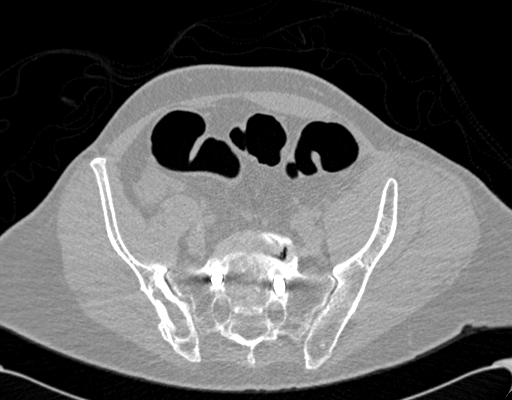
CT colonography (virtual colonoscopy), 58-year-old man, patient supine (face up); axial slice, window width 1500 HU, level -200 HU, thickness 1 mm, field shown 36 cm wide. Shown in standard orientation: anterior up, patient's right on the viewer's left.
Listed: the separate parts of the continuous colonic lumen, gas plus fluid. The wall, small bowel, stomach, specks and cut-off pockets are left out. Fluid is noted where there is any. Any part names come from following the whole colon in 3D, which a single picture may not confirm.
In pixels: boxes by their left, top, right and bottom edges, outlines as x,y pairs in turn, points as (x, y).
Level: about 8 cm below the top of the iliac crests. 3 separate pieces of colon lumen.
1. Sigmoid colon, on the patient's right: outline (174,111,196,114,204,123,202,133,196,137,188,152,187,161,193,161,204,142,212,138,223,142,237,159,238,170,234,176,206,169,172,169,158,161,152,150,151,137,156,125); 3.0 cm wide.
2. Sigmoid colon, near the midline: outline (256,114,271,116,279,123,284,132,285,140,278,152,279,160,273,165,259,162,258,158,250,153,246,146,243,149,240,148,230,136,235,128,245,133,248,120); 2.8 cm wide.
3. Sigmoid colon, on the patient's left: outline (312,122,335,123,346,129,357,146,355,159,345,167,329,171,323,168,320,154,312,149,309,157,315,171,307,174,297,169,296,175,292,177,287,172,287,165,296,163,295,153,302,131); 2.6 cm wide.
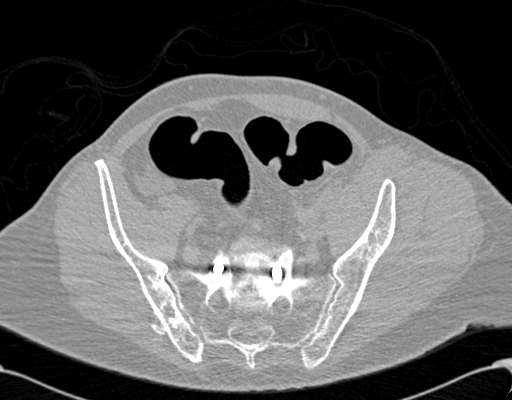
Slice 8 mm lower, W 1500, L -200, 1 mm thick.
2 separate pieces of colon lumen.
1. Sigmoid colon, on the patient's right: outline (174,117,194,121,196,129,189,137,192,145,209,131,225,133,232,139,248,174,248,188,239,201,227,199,223,193,225,181,220,177,178,177,157,166,149,149,151,138,161,124); 3.2 cm wide.
2. Sigmoid colon, on the patient's left: outline (260,117,276,120,286,132,286,156,297,152,299,131,314,122,326,123,342,132,350,142,351,151,347,158,336,164,322,159,322,172,315,178,303,178,297,185,289,184,279,174,281,158,275,155,263,163,245,137,246,126); 2.7 cm wide.
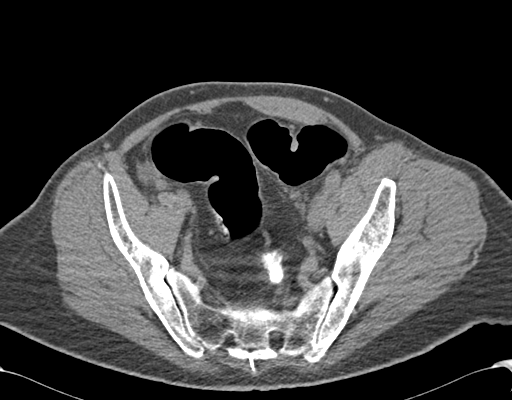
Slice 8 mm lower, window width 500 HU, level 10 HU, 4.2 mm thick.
The open lumen of the colon shows in 2 places.
1. Sigmoid colon near the rectum, on the patient's right: outline (177,126,184,126,188,134,197,130,220,131,242,146,253,167,259,204,252,227,231,232,213,205,210,189,221,179,217,173,206,179,180,180,157,166,154,143); 3.4 cm wide; gas, with bright residue at its wall.
2. Sigmoid colon, on the patient's left: outline (267,120,287,130,290,138,288,150,291,153,299,149,298,136,306,127,327,129,343,140,345,149,318,173,300,182,288,183,278,171,264,163,252,147,250,131); 2.6 cm wide.